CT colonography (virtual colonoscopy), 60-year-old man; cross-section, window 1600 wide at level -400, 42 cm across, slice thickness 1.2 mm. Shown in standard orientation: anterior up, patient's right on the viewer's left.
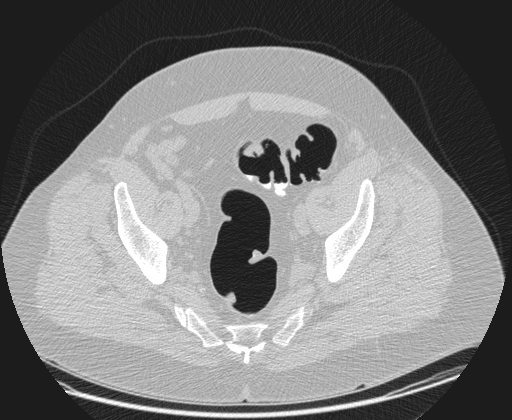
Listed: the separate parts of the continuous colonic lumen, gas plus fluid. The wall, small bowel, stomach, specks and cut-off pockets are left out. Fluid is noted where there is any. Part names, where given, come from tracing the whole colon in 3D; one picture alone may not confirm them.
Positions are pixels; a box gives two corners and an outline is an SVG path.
Position: supine (face up), as the fluid layers on the back side.
Height: about 11 cm below the iliac crests. The open lumen of the colon shows in 3 places.
1. Rectum near the sigmoid colon, near the midline: x1=211 y1=190 x2=276 y2=311; 3.3 cm wide.
2. Sigmoid colon, near the midline: outline M266 140L274 143L279 151L277 156L283 168V176L288 183L284 195H278L273 190L263 187L258 175L255 179L250 180L239 166L241 153L246 157L253 158L263 155L269 144L266 142L263 146L262 143Z; 2.2 cm wide; fluid fills about 25%, tagged bright, near 520 HU, up to 13 mm deep, fluid at x1=245 y1=174 x2=257 y2=180 and x1=261 y1=180 x2=288 y2=195.
3. Sigmoid colon, on the patient's left: outline M315 124L329 129L335 139L330 161L325 168L320 166L316 168L315 174L319 179L311 177L308 180L305 174L300 172L298 176L301 182L292 183L287 154L289 152L294 163L297 156L299 158L301 156L300 149L296 147V141L301 135L305 136L310 142L313 141L314 137L307 128Z; 2.2 cm wide.